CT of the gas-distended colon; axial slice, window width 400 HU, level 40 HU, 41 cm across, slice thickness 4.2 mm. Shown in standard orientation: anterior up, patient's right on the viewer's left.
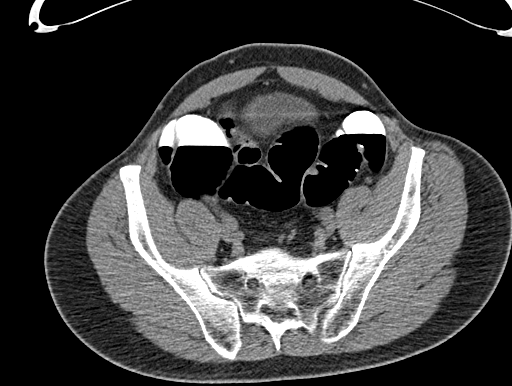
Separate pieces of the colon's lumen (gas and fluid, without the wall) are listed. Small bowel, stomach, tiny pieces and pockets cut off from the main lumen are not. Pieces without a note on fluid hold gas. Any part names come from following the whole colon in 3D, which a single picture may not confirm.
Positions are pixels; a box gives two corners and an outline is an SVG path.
Position: prone (face down), as the fluid layers on the anterior side.
The slice lies about 8 cm below the top of the iliac crests. The open lumen of the colon shows in 3 places.
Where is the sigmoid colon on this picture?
Across the midline, outline M300 131L312 132L317 143L313 159L301 174L295 203L270 209L257 206L247 198L239 202L230 194H221L238 167L250 169L259 166L281 184L283 179L269 161L270 151L276 146L281 147L284 144L281 139L287 135Z, 2.7 cm wide; on the patient's left, outline M361 110L375 114L383 125L382 160L377 165L373 164L378 162L367 157L366 147L355 140L352 143L359 158L352 177L346 179L347 185L325 203H309L304 192L306 178L319 176L322 173L320 167H330L321 158L323 150L339 138L338 132L345 118Z, 2.5 cm wide, 25% of it is fluid, contrast-tagged, about 630 HU, up to 22 mm deep, fluid at x1=338 y1=110 x2=384 y2=137.
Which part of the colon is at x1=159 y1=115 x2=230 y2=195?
Cecum, 4.2 cm wide, fluid fills about 45%, contrast-tagged, about 420 HU, up to 28 mm deep, fluid at x1=159 y1=115 x2=228 y2=149.